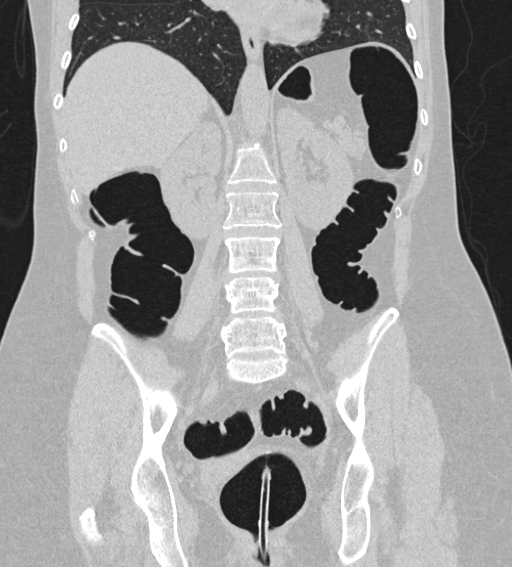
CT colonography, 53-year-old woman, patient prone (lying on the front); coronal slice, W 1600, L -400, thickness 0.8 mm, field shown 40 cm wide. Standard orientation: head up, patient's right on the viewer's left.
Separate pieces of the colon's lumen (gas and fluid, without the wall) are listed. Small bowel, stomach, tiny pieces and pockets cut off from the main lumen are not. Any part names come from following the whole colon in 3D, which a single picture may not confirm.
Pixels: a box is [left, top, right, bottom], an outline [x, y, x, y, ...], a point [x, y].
Colon lumen: 7 pieces.
1. Stretch from the right colic (hepatic) flexure to the cecum-ascending junction, on the patient's right: outline [133, 172, 156, 178, 170, 220, 187, 237, 193, 251, 185, 272, 161, 264, 180, 278, 180, 286, 177, 308, 170, 317, 159, 317, 166, 323, 157, 335, 141, 336, 129, 331, 109, 310, 115, 309, 110, 302, 112, 295, 140, 304, 136, 298, 112, 290, 112, 264, 120, 248, 135, 256, 144, 255, 129, 245, 139, 234, 130, 232, 134, 222, 125, 217, 109, 223, 90, 199, 91, 192, 102, 183]; 3.6 cm wide; no fluid.
2. Sigmoid colon, on the patient's right: outline [237, 412, 246, 413, 253, 428, 251, 437, 242, 446, 205, 458, 198, 458, 186, 446, 184, 439, 190, 426, 198, 423, 205, 427, 208, 421, 211, 424, 217, 422, 219, 432, 223, 436, 227, 434, 224, 423]; 2.4 cm wide; gas only.
3. Rectum, near the midline: outline [270, 454, 281, 454, 294, 465, 305, 496, 293, 515, 280, 525, 269, 528, 272, 477, 266, 463, 260, 475, 255, 535, 226, 517, 220, 497, 225, 485, 247, 465]; 3.1 cm wide; no fluid.
4. Sigmoid colon, on the patient's left: outline [288, 391, 295, 391, 303, 396, 302, 406, 305, 409, 308, 408, 309, 403, 312, 403, 319, 410, 325, 431, 324, 437, 318, 443, 312, 445, 301, 440, 303, 436, 309, 436, 312, 433, 313, 429, 310, 425, 305, 428, 301, 426, 294, 436, 291, 435, 291, 429, 287, 430, 285, 426, 278, 434, 273, 432, 268, 436, 264, 433, 262, 405, 269, 400, 273, 411, 276, 408, 275, 397, 281, 400]; 2.3 cm wide; gas only.
5. Loop of colon, near the midline: [262, 483, 266, 549]; 0.3 cm wide; gas, with bright residue at its wall.
6. Descending colon, on the patient's left: outline [363, 180, 391, 184, 395, 197, 386, 195, 392, 204, 389, 211, 382, 211, 384, 224, 376, 226, 371, 241, 357, 250, 360, 258, 346, 262, 349, 267, 358, 266, 358, 274, 365, 271, 366, 277, 375, 282, 375, 300, 358, 311, 355, 306, 342, 307, 343, 300, 335, 303, 326, 298, 313, 268, 312, 250, 321, 230, 331, 223, 339, 224, 336, 217, 342, 209, 355, 211, 347, 200, 353, 192, 360, 192, 354, 186]; 3.1 cm wide; no fluid.
7. Descending colon running into the left colic (splenic) flexure, on the patient's left: [350, 47, 416, 168]; 4.2 cm wide; gas only.